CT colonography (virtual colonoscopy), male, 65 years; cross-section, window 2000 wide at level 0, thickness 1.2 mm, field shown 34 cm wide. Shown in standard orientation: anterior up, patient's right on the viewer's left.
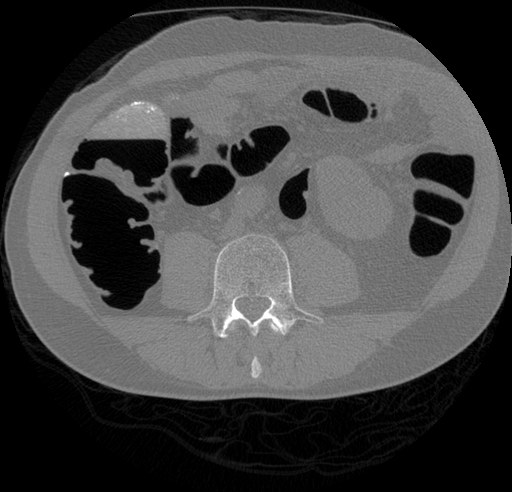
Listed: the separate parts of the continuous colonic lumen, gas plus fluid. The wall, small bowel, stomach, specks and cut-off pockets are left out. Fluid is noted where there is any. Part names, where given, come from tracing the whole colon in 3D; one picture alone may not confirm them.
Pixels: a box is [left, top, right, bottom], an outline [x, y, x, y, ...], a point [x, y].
The fluid lies against the anterior wall of the bowel, so the patient is prone.
Height: about 2 cm above the iliac crests. 5 separate pieces of colon lumen.
| Part | Side | Place | Width | Content |
| --- | --- | --- | --- | --- |
| ascending colon near the cecum | on the patient's right | outline [79, 174, 109, 181, 147, 210, 145, 219, 131, 216, 126, 222, 130, 229, 151, 227, 153, 237, 142, 237, 139, 243, 148, 247, 148, 254, 157, 251, 159, 275, 129, 308, 108, 304, 103, 297, 113, 293, 98, 286, 90, 277, 93, 268, 81, 264, 73, 253, 73, 248, 79, 249, 83, 243, 72, 238, 76, 216, 68, 210, 74, 201, 63, 200, 62, 192, 64, 179] | 3.7 cm | gas |
| cecum | on the patient's right | outline [136, 97, 149, 98, 164, 109, 166, 132, 159, 139, 164, 142, 167, 161, 164, 171, 151, 176, 150, 185, 138, 185, 129, 168, 105, 156, 97, 158, 92, 168, 74, 167, 72, 160, 79, 146, 90, 141, 83, 135, 86, 126] | 4.1 cm | about 50% fluid, near 170 HU, up to 29 mm deep, fluid at [83, 97, 166, 140] |
| descending colon | on the patient's left | [410, 217, 449, 255] | 2.2 cm | gas |
| descending colon | on the patient's left | outline [431, 153, 471, 157, 473, 170, 468, 196, 466, 197, 452, 187, 434, 179, 413, 174, 413, 162, 421, 155] | 2.1 cm | gas |
| descending colon | on the patient's left | outline [418, 191, 422, 191, 427, 194, 431, 193, 434, 196, 436, 195, 442, 199, 450, 200, 458, 204, 462, 211, 460, 219, 454, 223, 449, 223, 437, 216, 419, 211, 415, 207, 416, 203, 414, 200, 416, 198, 415, 194] | 1.4 cm | gas |